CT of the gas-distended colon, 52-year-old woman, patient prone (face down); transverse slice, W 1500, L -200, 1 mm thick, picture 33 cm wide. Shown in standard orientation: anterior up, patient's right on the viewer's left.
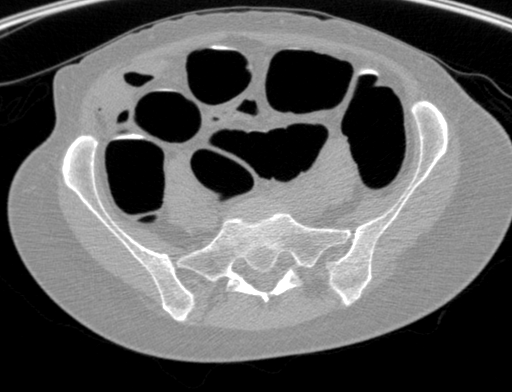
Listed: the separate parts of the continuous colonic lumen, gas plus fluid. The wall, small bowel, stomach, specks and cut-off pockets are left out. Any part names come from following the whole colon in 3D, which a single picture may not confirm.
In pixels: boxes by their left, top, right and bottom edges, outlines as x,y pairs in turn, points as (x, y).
The slice lies about 3 cm below the iliac crests. 7 separate pieces of colon lumen.
| Part | Side | Place | Width | Content |
| --- | --- | --- | --- | --- |
| upper cecum or lowest ascending colon | on the patient's right | (l=106, t=140, r=163, b=213) | 3.5 cm | gas-filled; some tagged residue lies along the wall |
| sigmoid colon | on the patient's right | (l=136, t=92, r=199, b=141) | 3.0 cm | gas-filled, no fluid |
| transverse colon | on the patient's right | (l=187, t=45, r=249, b=103) | 3.5 cm | about 5% fluid, tagged bright, near 410 HU, up to 4 mm deep, fluid at (l=210, t=45, r=234, b=51) |
| sigmoid colon | on the patient's right | outline (199,150,210,151,242,167,252,179,250,188,225,197,221,192,205,185,196,176,191,164,193,155) | 2.2 cm | filled with gas |
| sigmoid colon | near the midline | outline (296,124,322,126,326,137,310,165,286,180,273,175,269,178,261,176,243,158,211,142,215,134,224,130,266,134) | 3.1 cm | gas only |
| transverse colon | on the patient's left | (l=266, t=50, r=352, b=112) | 3.9 cm | gas-filled, no fluid |
| junction of the sigmoid and descending colon | on the patient's left | (l=342, t=68, r=404, b=187) | 3.7 cm | under 5% fluid, contrast-tagged, about 470 HU, up to 6 mm deep, fluid at (l=359, t=68, r=377, b=76) |